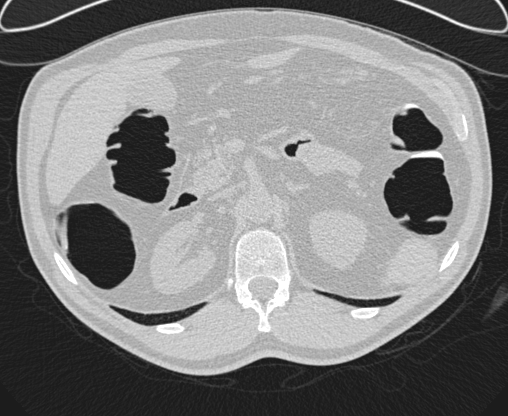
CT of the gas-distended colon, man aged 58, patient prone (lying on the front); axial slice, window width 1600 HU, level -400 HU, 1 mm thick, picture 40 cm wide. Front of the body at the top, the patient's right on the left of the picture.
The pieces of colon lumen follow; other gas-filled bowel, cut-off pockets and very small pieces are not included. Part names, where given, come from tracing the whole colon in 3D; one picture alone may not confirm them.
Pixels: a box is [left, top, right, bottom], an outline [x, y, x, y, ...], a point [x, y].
Height: about 12 cm above the top of the iliac crests. 4 separate pieces of colon lumen.
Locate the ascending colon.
On the patient's right, [68, 204, 134, 288], 4.8 cm wide, filled with gas.
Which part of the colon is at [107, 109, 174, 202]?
Transverse colon near the hepatic flexure, 3.6 cm wide, gas only.
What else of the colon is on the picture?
Descending colon running into the splenic flexure, on the patient's left, [384, 158, 451, 233], 4.2 cm wide, gas-filled; some tagged residue lies along the wall.
Splenic flexure running into the transverse colon, on the patient's left, [392, 109, 441, 150], 2.5 cm wide, gas-filled; some tagged residue lies along the wall.